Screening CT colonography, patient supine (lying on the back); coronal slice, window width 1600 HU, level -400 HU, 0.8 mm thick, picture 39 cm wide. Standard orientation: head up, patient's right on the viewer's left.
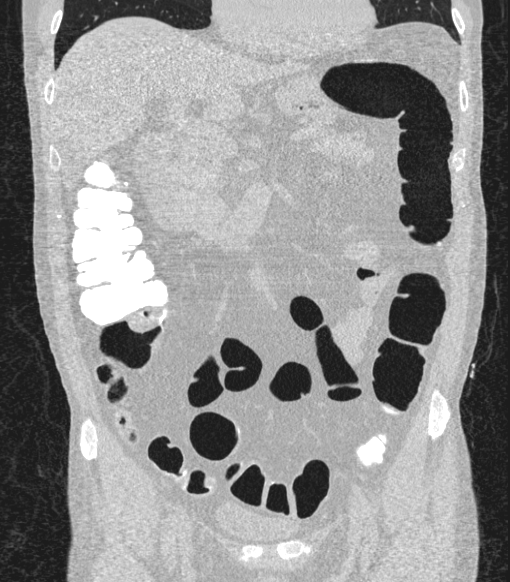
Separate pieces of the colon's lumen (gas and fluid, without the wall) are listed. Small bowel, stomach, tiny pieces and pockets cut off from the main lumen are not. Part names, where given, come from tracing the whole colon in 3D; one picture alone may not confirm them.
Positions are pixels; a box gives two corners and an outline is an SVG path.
The open lumen of the colon shows in 12 places.
| Part | Side | Place | Width | Content |
| --- | --- | --- | --- | --- |
| stretch from the ascending colon to the cecum | on the patient's right | outline M84 188L121 192L129 198L130 209L117 212L131 216V225L139 229L140 242L121 252L134 256L140 250L144 252L152 266V275L144 281L157 280L165 286L164 303L138 307L107 324H97L83 312L81 298L86 290L110 284H81L77 280L83 272L78 270L81 263L75 262L73 255L79 227L74 213L79 208L78 193Z | 4.0 cm | fluid-filled, almost no gas, tagged bright, near 1120 HU |
| ascending colon near the right colic (hepatic) flexure | on the patient's right | x1=85 y1=162 x2=116 y2=187 | 1.7 cm | filled with fluid, tagged bright, near 1060 HU |
| cecum | on the patient's right | outline M162 317V326L159 327L152 340L146 343L149 346V356L142 365L131 367L120 359L103 352L100 346L105 328L123 321L127 325L128 323H149L150 326H146L138 332L142 335L158 327Z | 2.9 cm | about 10% fluid, not tagged, about 40 HU, fluid at x1=127 y1=323 x2=150 y2=333 |
| sigmoid colon | on the patient's right | x1=190 y1=412 x2=236 y2=459 | 3.3 cm | gas-filled, no fluid |
| sigmoid colon | near the midline | x1=226 y1=465 x2=238 y2=478 | 0.5 cm | gas-filled, no fluid |
| sigmoid colon | near the midline | x1=231 y1=465 x2=263 y2=505 | 2.0 cm | no fluid |
| sigmoid colon | near the midline | x1=266 y1=484 x2=288 y2=514 | 1.5 cm | gas-filled, no fluid |
| sigmoid colon | on the patient's left | x1=293 y1=460 x2=328 y2=517 | 2.4 cm | gas-filled, no fluid |
| descending colon running into the left colic (splenic) flexure | on the patient's left | outline M374 63L407 66L430 81L444 99L452 135L446 158L452 214L445 219L450 223L448 231L435 242L413 238L410 234L416 232V227L404 224L400 218V208L407 204L402 184L411 181L402 176L398 165L403 149L400 135L408 129L400 127L399 122L405 110L392 117L355 112L321 87L331 68Z | 4.2 cm | filled with gas |
| sigmoid colon | on the patient's left | x1=358 y1=435 x2=384 y2=463 | 1.5 cm | fluid-filled, almost no gas, tagged (1320 HU) |
| sigmoid-descending junction | on the patient's left | x1=373 y1=338 x2=424 y2=409 | 3.6 cm | gas-filled, no fluid |
| descending colon near the sigmoid colon | on the patient's left | x1=389 y1=274 x2=444 y2=343 | 3.4 cm | no fluid |